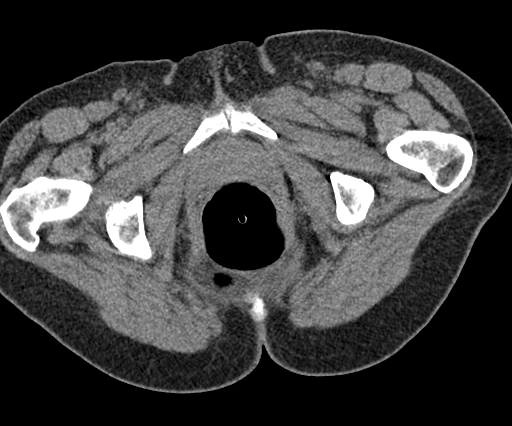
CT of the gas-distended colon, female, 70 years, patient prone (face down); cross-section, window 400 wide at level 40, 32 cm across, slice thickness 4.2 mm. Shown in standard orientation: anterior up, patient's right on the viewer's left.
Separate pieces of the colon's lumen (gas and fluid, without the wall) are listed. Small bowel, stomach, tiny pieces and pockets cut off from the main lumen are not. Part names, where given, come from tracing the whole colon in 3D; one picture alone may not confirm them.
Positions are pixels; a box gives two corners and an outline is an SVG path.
Level: about 15 cm below the iliac crests. The open lumen of the colon shows in one place.
1. Rectum, near the midline: x1=204 y1=186 x2=279 y2=268; 4.2 cm wide; no fluid.